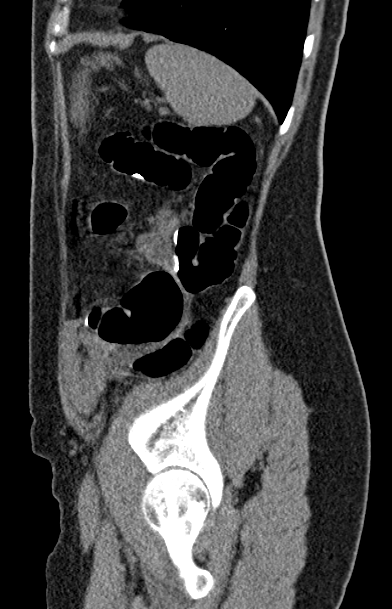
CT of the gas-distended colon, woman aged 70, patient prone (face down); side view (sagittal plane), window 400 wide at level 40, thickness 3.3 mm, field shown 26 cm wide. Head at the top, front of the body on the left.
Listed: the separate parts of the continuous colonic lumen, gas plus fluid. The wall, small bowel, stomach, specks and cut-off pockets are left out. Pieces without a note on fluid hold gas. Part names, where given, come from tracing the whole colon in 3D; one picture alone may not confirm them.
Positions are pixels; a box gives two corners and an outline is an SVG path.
The plane lies 9 cm left of the midline. 8 separate pieces of colon lumen.
1. Transverse colon: x1=93 y1=204 x2=124 y2=232; 1.6 cm wide.
2. Transverse colon: outline M121 134L125 140L130 139L133 146L137 143L149 145L153 152L185 165L188 174L186 183L181 187H174L170 183L160 184L153 179H147L139 172L129 173L116 168L115 157L112 156L107 161L100 150L106 141Z; 1.8 cm wide.
3. Transverse colon: outline M156 272L168 275L180 294V313L175 324L159 339L118 342L101 336L104 318L110 311L117 309L128 321L132 320L133 310L124 304V299L146 277Z; 3.2 cm wide.
4. Sigmoid colon: outline M177 339H179L189 350V354L181 364L173 367L172 369L158 373H150L142 369L140 361L145 357L154 355L158 351L163 350Z; 1.5 cm wide.
5. Descending colon running into the splenic flexure: outline M165 124L189 132L219 129L222 135L235 128L242 131L250 143L254 164L250 178L239 195L233 196L219 213L220 218L210 231H202L194 224L199 190L208 176L218 174L214 169L218 163L237 156L239 151H221L209 163H199L186 149L180 152L158 144L156 128Z; 2.2 cm wide.
6. Sigmoid-descending junction: outline M228 226L238 231V236L231 246L234 252L231 270L220 281L208 283L199 290H188L179 274L180 258L177 249L180 230L190 227L197 233L194 251L186 259L191 267L198 269L202 265L203 244L208 243L209 238L219 241L217 233Z; 2.0 cm wide; gas, with bright residue at its wall.
7. Sigmoid colon: x1=187 y1=327 x2=204 y2=345; 0.8 cm wide.
8. Sigmoid-descending junction: x1=230 y1=207 x2=245 y2=225; 0.8 cm wide.